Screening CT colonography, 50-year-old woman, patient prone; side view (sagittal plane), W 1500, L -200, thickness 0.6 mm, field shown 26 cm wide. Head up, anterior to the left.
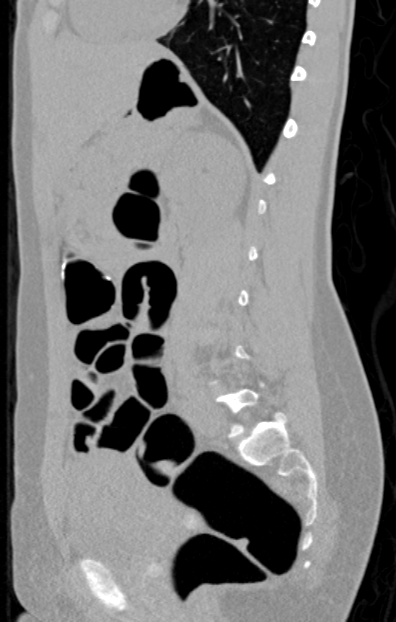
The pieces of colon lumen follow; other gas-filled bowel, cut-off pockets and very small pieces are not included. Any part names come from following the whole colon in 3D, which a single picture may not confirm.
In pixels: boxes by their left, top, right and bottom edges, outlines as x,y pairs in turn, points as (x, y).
The plane lies 4 cm left of the midline. Colon lumen: 5 pieces.
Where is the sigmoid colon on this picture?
(l=113, t=171, r=158, b=239), 2.8 cm wide, gas-filled, no fluid; outline (166,414,179,417,186,425,192,436,193,447,189,455,179,463,172,458,148,462,148,466,157,475,164,476,168,481,165,485,157,485,148,478,140,461,145,461,144,454,147,449,145,434,154,420), 2.7 cm wide, gas-filled, no fluid.
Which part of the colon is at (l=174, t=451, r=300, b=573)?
Rectum near the sigmoid colon, 4.2 cm wide, gas only.
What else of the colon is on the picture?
Transverse colon, (l=65, t=261, r=114, b=323), 2.8 cm wide, gas-filled; some tagged residue lies along the wall.
Rectum, outline (202,534,231,544,263,572,265,578,247,582,201,582,182,598,176,590,176,557,184,544), 3.1 cm wide, filled with gas.